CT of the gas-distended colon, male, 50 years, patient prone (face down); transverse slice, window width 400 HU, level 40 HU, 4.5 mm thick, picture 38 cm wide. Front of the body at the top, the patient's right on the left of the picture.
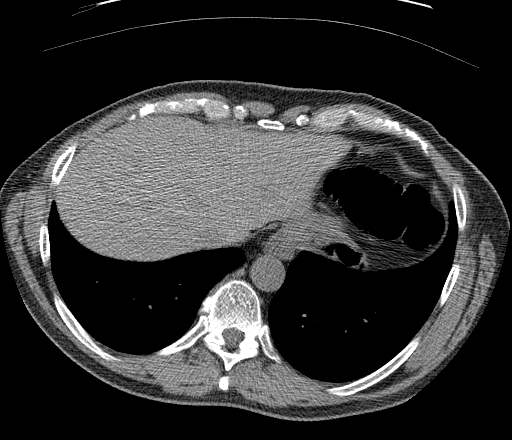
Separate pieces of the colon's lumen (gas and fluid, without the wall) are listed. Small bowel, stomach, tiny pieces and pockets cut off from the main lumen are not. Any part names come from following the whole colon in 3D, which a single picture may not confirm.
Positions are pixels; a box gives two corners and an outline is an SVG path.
Height: about 22 cm above the iliac crests. The open lumen of the colon shows in 2 places.
1. Splenic flexure running into the transverse colon, on the patient's left: outline M360 169L390 180L389 188L399 186L398 195L405 194L408 201L412 198L411 186L421 189L426 197L425 206L435 212L427 243L415 247L406 242L404 236L411 219L393 237L371 232L369 226L356 224L347 214L353 206L350 200L344 205L339 201L340 192L335 198L333 189H325L331 172L336 170L340 177L345 171Z; 3.3 cm wide; filled with gas.
2. Splenic flexure, on the patient's left: x1=435 y1=217 x2=441 y2=237; 0.4 cm wide; gas only.